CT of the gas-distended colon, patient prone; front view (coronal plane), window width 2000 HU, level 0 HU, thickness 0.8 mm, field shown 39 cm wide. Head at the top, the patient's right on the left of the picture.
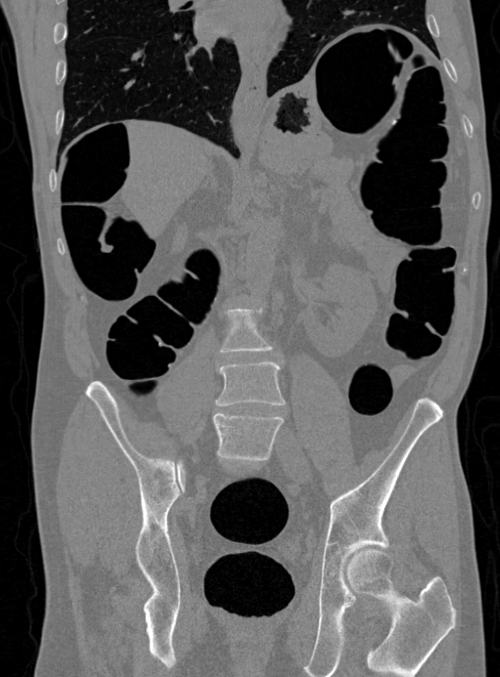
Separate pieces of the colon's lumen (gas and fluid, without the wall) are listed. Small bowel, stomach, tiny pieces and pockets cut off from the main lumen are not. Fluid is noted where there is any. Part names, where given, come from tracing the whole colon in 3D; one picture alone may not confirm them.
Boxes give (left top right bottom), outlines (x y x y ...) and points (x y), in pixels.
Colon lumen: 11 pieces.
1. Colon, on the patient's right: (61 123 128 202); 4.5 cm wide.
2. Colon, on the patient's right: outline (62 206 92 206 103 211 105 217 97 237 102 253 110 253 114 248 106 242 106 234 119 217 136 222 154 242 152 254 141 270 133 268 136 283 129 296 107 299 82 281 67 242); 3.6 cm wide.
3. Colon, on the patient's right: outline (201 250 209 251 219 267 215 294 204 317 199 323 187 322 192 333 179 347 152 334 159 347 174 352 164 373 133 379 121 377 107 356 107 342 116 340 109 337 113 324 123 315 136 325 138 322 127 311 147 296 156 297 184 319 158 291 171 282 182 284 187 273 198 281 186 263); 3.8 cm wide.
4. Colon, on the patient's right: (131 381 154 392); 0.8 cm wide.
5. Rectum, near the midline: (205 552 293 616); 5.0 cm wide.
6. Colon, near the midline: (211 478 287 543); 5.0 cm wide.
7. Colon, on the patient's left: (316 30 412 132); 5.9 cm wide.
8. Colon, on the patient's left: (349 366 391 414); 3.3 cm wide.
9. Colon, on the patient's left: (361 67 447 244); 5.2 cm wide.
10. Colon, on the patient's left: (387 247 455 358); 4.2 cm wide.
11. Colon, on the patient's left: (414 56 423 67); 0.7 cm wide.